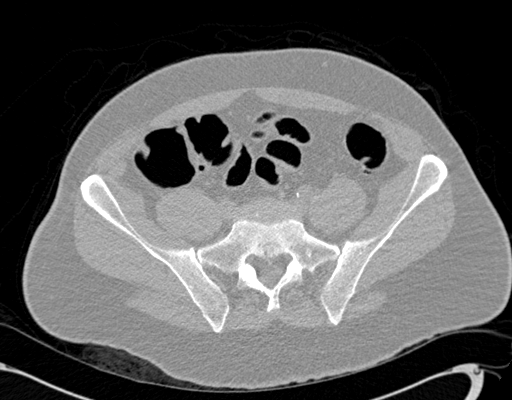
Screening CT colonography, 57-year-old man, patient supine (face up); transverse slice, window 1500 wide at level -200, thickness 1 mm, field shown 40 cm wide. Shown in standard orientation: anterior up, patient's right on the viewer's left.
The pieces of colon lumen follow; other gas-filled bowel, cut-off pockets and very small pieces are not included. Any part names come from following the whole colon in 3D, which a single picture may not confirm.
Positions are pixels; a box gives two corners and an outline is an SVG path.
Height: about 5 cm below the iliac crests. The open lumen of the colon shows in 3 places.
1. Loop of colon, on the patient's right: x1=135 y1=128 x2=194 y2=186; 3.2 cm wide; gas-filled, no fluid.
2. Loop of colon, on the patient's right: outline M204 115L216 116L227 129V133L220 142V147L224 148L230 145L228 155L217 164H212V159L206 158L201 151L198 152L195 149L185 125L186 120L189 118H193L199 123Z; 2.4 cm wide; gas only.
3. Loop of colon, on the patient's left: x1=347 y1=123 x2=384 y2=167; 2.4 cm wide; gas-filled, no fluid.